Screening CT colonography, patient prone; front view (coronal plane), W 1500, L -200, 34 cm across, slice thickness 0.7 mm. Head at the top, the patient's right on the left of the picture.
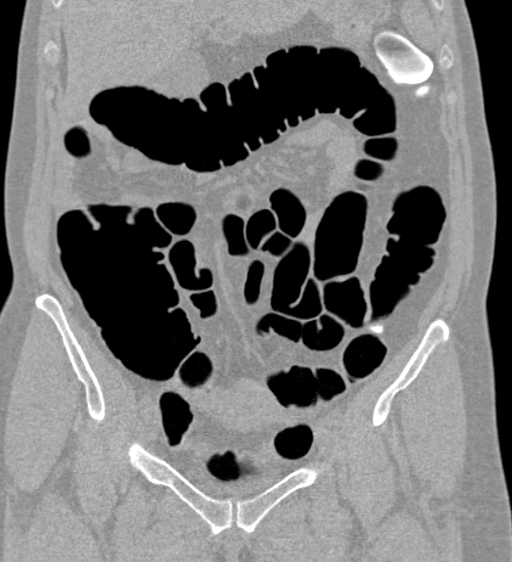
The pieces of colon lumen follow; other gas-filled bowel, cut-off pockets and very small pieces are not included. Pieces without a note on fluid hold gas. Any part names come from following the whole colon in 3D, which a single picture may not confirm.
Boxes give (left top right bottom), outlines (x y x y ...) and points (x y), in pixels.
10 separate pieces of colon lumen.
1. Cecum near the ascending colon, on the patient's right: outline (102 204 128 207 128 225 135 224 140 209 148 208 155 222 170 236 166 246 151 247 152 252 163 255 155 263 164 265 177 294 177 303 166 312 182 310 192 338 199 337 199 341 167 379 138 374 116 357 62 263 58 241 61 217 79 210 91 229 97 231 101 223 90 208); 5.5 cm wide.
2. Transverse colon near the right colic (hepatic) flexure, across the midline: outline (296 46 313 47 317 55 331 47 352 52 391 97 393 130 361 132 354 120 366 107 351 117 338 106 332 112 315 107 312 116 298 115 295 126 285 117 285 129 277 128 278 136 268 143 259 135 256 149 243 141 247 155 241 160 224 164 220 158 219 168 197 171 184 161 147 156 90 112 100 92 134 86 168 100 194 100 206 112 201 94 214 83 223 86 230 107 229 85 235 79 248 73 258 89 254 69 265 69 274 52 287 54); 4.2 cm wide.
3. Sigmoid colon, on the patient's left: (268 366 344 405); 2.3 cm wide.
4. Transverse colon, on the patient's left: (314 192 365 279); 3.0 cm wide.
5. Transverse colon, on the patient's left: (324 277 365 326); 2.3 cm wide.
6. Sigmoid-descending junction, on the patient's left: (344 335 385 376); 2.3 cm wide.
7. Transverse colon, on the patient's left: (356 161 380 179); 1.2 cm wide.
8. Transverse colon, on the patient's left: (365 139 395 158); 1.3 cm wide.
9. Transverse colon, on the patient's left: outline (424 186 437 193 444 210 436 240 424 246 433 251 431 263 417 272 417 280 407 285 389 313 373 318 371 283 384 255 390 256 389 238 395 242 400 239 399 234 390 233 387 228 395 213 394 204 402 193); 3.2 cm wide.
10. Left colic (splenic) flexure, on the patient's left: (374 33 432 83); 2.5 cm wide; fluid-filled, almost no gas, contrast-tagged, about 480 HU.